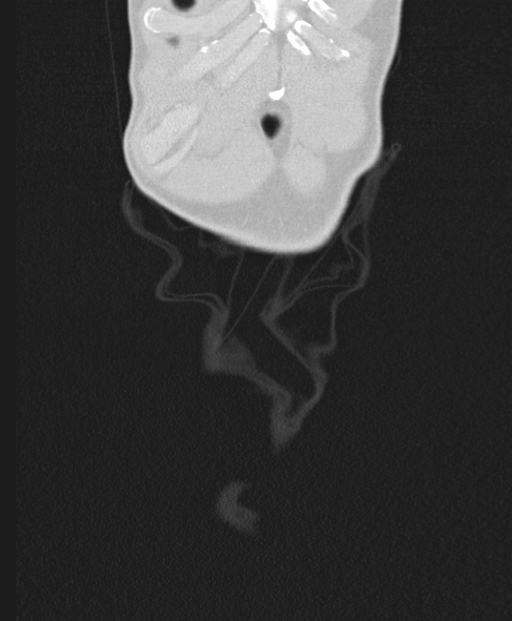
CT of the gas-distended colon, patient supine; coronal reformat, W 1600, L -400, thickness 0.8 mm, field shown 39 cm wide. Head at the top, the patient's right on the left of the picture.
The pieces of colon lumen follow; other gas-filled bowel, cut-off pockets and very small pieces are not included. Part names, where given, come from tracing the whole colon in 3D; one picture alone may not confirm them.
Boxes give (left top right bottom), outlines (x y x y ...) and points (x y), in pixels.
The open lumen of the colon shows in one place.
1. Transverse colon, near the midline: (263 116 278 135); 1.0 cm wide; gas-filled, no fluid.